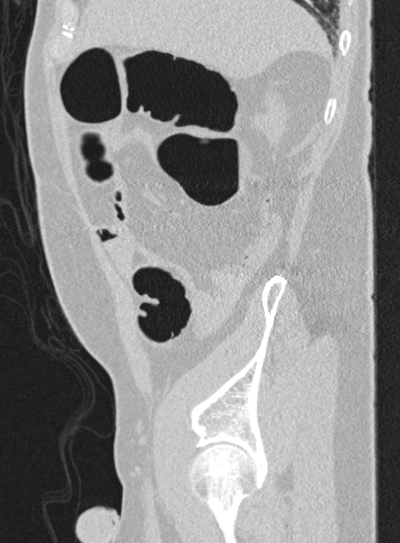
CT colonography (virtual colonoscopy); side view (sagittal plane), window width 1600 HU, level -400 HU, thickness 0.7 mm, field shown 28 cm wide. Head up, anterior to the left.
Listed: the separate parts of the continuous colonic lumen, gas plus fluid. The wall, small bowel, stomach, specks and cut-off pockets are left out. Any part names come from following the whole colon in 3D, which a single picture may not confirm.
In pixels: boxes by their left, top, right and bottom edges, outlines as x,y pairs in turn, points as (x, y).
The fluid lies against the back wall of the bowel, so the patient is supine.
The plane lies 10 cm right of the midline. The open lumen of the colon shows in 5 places.
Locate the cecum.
(l=158, t=134, r=253, b=204), 4.3 cm wide, 10% of it is fluid, untagged (-10 HU), up to 13 mm deep, fluid at (l=236, t=141, r=253, b=187).
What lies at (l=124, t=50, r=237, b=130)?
Right colic (hepatic) flexure running into the ascending colon, 4.0 cm wide, gas-filled, no fluid.
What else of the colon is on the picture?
Transverse colon running into the right colic (hepatic) flexure, (l=61, t=48, r=120, b=121), 4.1 cm wide, no fluid.
Transverse colon, outline (88,135,92,135,97,138,98,143,103,148,100,159,102,162,110,165,111,174,105,179,93,179,87,172,87,168,90,163,89,160,85,157,82,147,84,144,84,138), 1.4 cm wide, gas only.
Sigmoid colon, (l=133, t=268, r=190, b=341), 2.3 cm wide, gas-filled, no fluid.